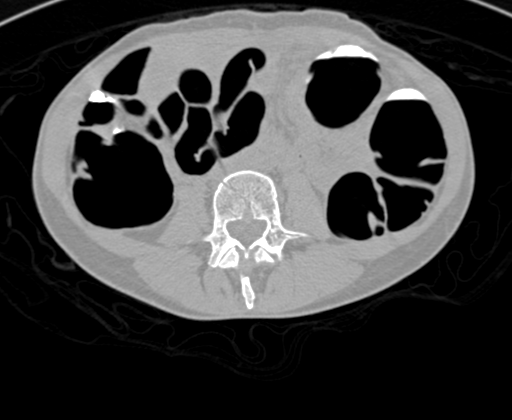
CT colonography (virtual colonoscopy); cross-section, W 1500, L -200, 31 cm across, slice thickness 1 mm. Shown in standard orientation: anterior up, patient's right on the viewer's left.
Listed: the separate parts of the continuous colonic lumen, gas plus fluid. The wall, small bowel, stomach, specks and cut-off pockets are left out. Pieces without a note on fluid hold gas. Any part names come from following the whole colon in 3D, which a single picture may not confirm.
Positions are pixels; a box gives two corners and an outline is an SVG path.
Patient prone (face down): fluid settles along the front wall.
The slice lies about 3 cm above the top of the iliac crests. Colon lumen: 6 pieces.
| Part | Side | Place | Width | Content |
| --- | --- | --- | --- | --- |
| upper cecum or lowest ascending colon | on the patient's right | x1=73 y1=127 x2=172 y2=227 | 4.6 cm | a little fluid, contrast-tagged, about 620 HU, up to 5 mm deep, fluid at x1=111 y1=127 x2=121 y2=134 |
| cecum | on the patient's right | x1=79 y1=91 x2=113 y2=125 | 1.5 cm | about 25% fluid, tagged (1910 HU), up to 7 mm deep, fluid at x1=89 y1=91 x2=113 y2=102 |
| transverse colon | on the patient's left | x1=306 y1=58 x2=379 y2=127 | 3.6 cm | gas-filled; some tagged residue lies along the wall |
| descending colon | on the patient's left | x1=327 y1=173 x2=383 y2=239 | 2.5 cm | gas |
| transverse colon | on the patient's left | x1=370 y1=88 x2=446 y2=183 | 3.9 cm | about 10% fluid, tagged (1200 HU), up to 9 mm deep, fluid at x1=386 y1=88 x2=426 y2=102 |
| descending colon | on the patient's left | outline M378 178L386 179L400 187L408 186L425 189L432 194V197L429 201L426 198L423 200L425 209L420 212L415 220L404 227L391 230L388 227V209L383 195L384 188L378 182Z | 2.1 cm | gas |